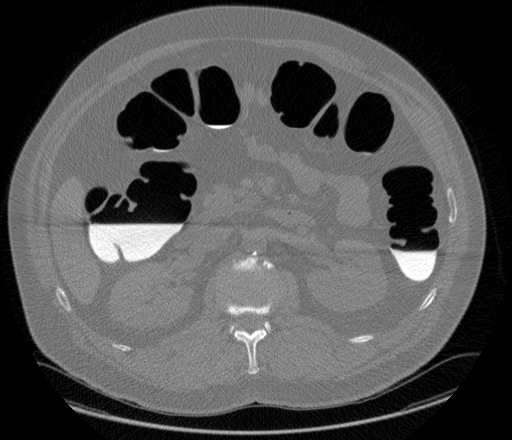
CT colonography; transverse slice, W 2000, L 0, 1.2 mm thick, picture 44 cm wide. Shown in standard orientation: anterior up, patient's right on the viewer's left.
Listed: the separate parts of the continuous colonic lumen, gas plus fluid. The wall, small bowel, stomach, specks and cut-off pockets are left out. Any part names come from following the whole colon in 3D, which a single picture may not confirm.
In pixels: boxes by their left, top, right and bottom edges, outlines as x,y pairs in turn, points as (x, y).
The fluid lies against the back wall of the bowel, so the patient is supine (lying on the back).
The slice lies about 9 cm above the iliac crests. The open lumen of the colon shows in 10 places.
1. Colon, on the patient's right: (l=86, t=188, r=106, b=211); 1.3 cm wide; no fluid.
2. Colon, on the patient's right: outline (148,162,181,164,181,170,193,176,193,193,179,193,181,200,189,201,188,214,179,230,153,255,135,262,122,258,113,263,101,261,91,247,91,219,114,195,119,197,112,206,118,208,125,200,125,210,133,214,138,203,127,190,136,179,149,182,140,171); 4.3 cm wide; fluid fills about 45%, tagged (880 HU), up to 37 mm deep, fluid at (l=91, t=221, r=182, b=263).
3. Colon, on the patient's right: (l=117, t=92, r=185, b=148); 4.0 cm wide; gas, with bright residue at its wall.
4. Colon, on the patient's right: outline (176,69,182,69,186,72,193,103,193,113,191,115,178,109,151,86,153,81,158,77); 2.6 cm wide; gas-filled, no fluid.
5. Colon, on the patient's right: (l=199, t=66, r=239, b=128); 3.3 cm wide; 5% of it is fluid, tagged bright, near 940 HU, up to 4 mm deep, fluid at (l=209, t=124, r=229, b=128).
6. Colon, on the patient's left: (l=271, t=61, r=334, b=127); 4.4 cm wide; gas only.
7. Colon, on the patient's left: (l=314, t=105, r=337, b=135); 1.6 cm wide; no fluid.
8. Colon, on the patient's left: (l=345, t=92, r=393, b=151); 3.7 cm wide; gas only.
9. Colon, on the patient's left: outline (403,167,425,168,432,177,428,196,432,199,430,205,436,216,431,225,420,227,419,231,427,234,435,230,438,242,432,270,421,281,409,278,409,251,410,248,411,251,422,251,423,247,407,246,405,237,391,236,391,227,397,223,387,217,393,204,389,202,391,195,383,185,383,177); 3.5 cm wide; 20% of it is fluid, tagged (980 HU), up to 29 mm deep, fluid at (l=409, t=248, r=435, b=281).
10. Colon, on the patient's left: (l=392, t=244, r=399, b=263); 0.6 cm wide; 85% of it is fluid, contrast-tagged, about 850 HU, up to 14 mm deep, fluid at (l=392, t=247, r=399, b=262).